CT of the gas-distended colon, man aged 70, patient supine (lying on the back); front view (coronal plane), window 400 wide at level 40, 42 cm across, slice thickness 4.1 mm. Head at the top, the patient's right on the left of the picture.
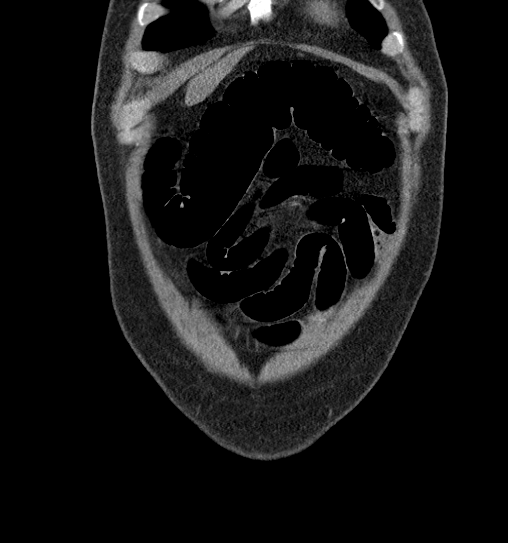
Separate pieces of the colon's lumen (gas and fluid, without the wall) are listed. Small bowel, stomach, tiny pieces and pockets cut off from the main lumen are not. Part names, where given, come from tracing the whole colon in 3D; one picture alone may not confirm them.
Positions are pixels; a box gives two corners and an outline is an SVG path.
The open lumen of the colon shows in one place.
| Part | Side | Place | Width | Content |
| --- | --- | --- | --- | --- |
| transverse colon | across the midline | outline M298 61L310 64L313 73L324 68L348 86L345 101L355 99L354 111L367 109L366 124L375 120L372 132L388 142V161L384 158L375 171L365 169L363 160L351 166L348 153L334 156V146L324 147L297 124L290 104L288 124L268 125L269 147L213 233L194 245L167 241L145 196L153 149L166 139L177 145L170 168L159 170L174 175L165 187L172 193L160 209L178 196L182 212L184 199L192 198L182 191L185 162L188 155L199 156L190 149L193 136L211 135L201 127L208 109L219 102L232 106L224 97L235 81L251 74L259 80V70L271 62L292 68Z | 4.8 cm | no fluid |